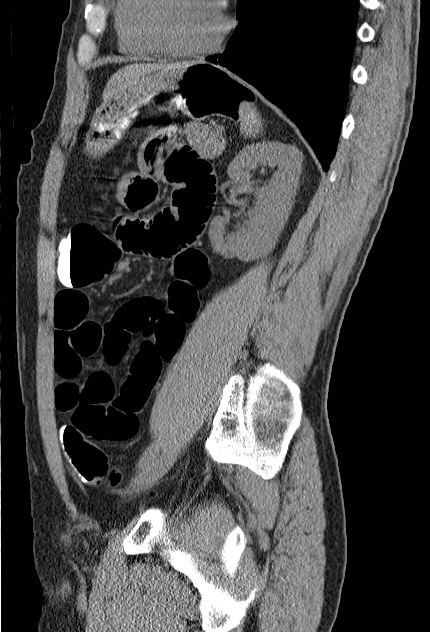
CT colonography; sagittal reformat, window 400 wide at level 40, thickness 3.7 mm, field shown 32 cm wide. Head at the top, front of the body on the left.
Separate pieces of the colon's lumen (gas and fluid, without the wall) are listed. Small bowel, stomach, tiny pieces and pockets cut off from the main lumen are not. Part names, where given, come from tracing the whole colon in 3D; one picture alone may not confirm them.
In pixels: boxes by their left, top, right and bottom edges, outlines as x,y pairs in turn, points as (x, y).
The fluid lies against the anterior wall of the bowel, so the patient is prone (lying on the front).
The plane lies 5 cm left of the midline. Colon lumen: 2 pieces.
1. Transverse colon: (l=58, t=224, r=119, b=286); 3.5 cm wide; 20% of it is fluid, contrast-tagged, about 1080 HU, up to 11 mm deep, fluid at (l=58, t=233, r=72, b=284).
2. Sigmoid colon: outline (62,427,72,428,86,445,100,452,104,456,101,465,106,468,97,470,90,478,86,478,85,480,77,476,77,473,81,472,72,461,78,450,69,452,66,449,65,442,60,439,60,430); 1.9 cm wide; fluid fills about 10%, contrast-tagged, about 680 HU, up to 5 mm deep, fluid at (l=60, t=427, r=66, b=441) and (l=77, t=473, r=85, b=479).